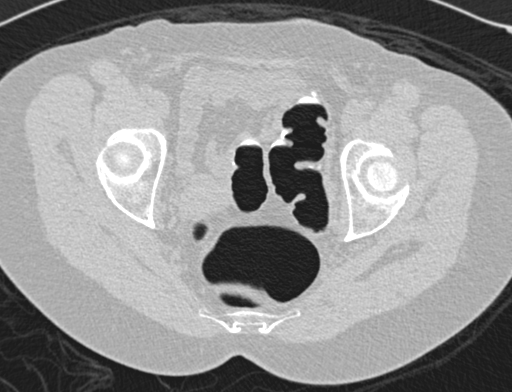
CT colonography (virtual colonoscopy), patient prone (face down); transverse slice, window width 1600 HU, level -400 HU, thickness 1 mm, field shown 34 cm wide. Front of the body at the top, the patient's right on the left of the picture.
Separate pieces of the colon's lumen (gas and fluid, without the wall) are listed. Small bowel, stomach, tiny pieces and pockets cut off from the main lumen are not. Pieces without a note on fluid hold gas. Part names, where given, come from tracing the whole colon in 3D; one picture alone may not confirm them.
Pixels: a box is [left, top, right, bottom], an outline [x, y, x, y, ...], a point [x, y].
Level: about 12 cm below the top of the iliac crests. The open lumen of the colon shows in 4 places.
1. Rectum near the sigmoid colon, near the midline: [203, 226, 318, 301]; 4.2 cm wide.
2. Upper rectum or lowest sigmoid colon, near the midline: [222, 295, 254, 306]; 0.6 cm wide.
3. Sigmoid colon, near the midline: [232, 139, 267, 210]; 2.1 cm wide; about 5% fluid, tagged bright, near 410 HU, up to 6 mm deep, fluid at [239, 139, 259, 147].
4. Sigmoid colon, on the patient's left: outline [314, 94, 326, 115, 326, 118, 321, 115, 315, 118, 324, 129, 325, 139, 320, 144, 323, 152, 317, 160, 296, 160, 293, 167, 298, 171, 315, 171, 321, 177, 327, 220, 318, 230, 300, 223, 293, 213, 295, 204, 306, 198, 304, 192, 298, 192, 287, 202, 276, 192, 269, 158, 273, 148, 290, 148, 294, 144, 286, 137, 293, 128, 284, 126, 284, 114, 296, 106, 299, 99]; 2.0 cm wide; fluid fills about 5%, tagged bright, near 560 HU, up to 8 mm deep, fluid at [296, 94, 319, 105].
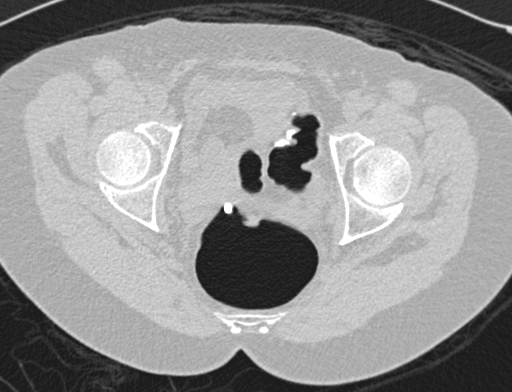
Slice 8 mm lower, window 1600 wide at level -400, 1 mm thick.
Colon lumen: 3 pieces.
1. Rectum, across the midline: [196, 207, 317, 308]; 5.4 cm wide; gas, with bright residue at its wall.
2. Sigmoid colon, near the midline: [239, 151, 261, 191]; 1.4 cm wide.
3. Sigmoid colon, on the patient's left: outline [308, 115, 313, 116, 318, 123, 314, 130, 316, 153, 299, 166, 301, 170, 310, 173, 308, 181, 300, 188, 289, 188, 269, 175, 270, 154, 274, 149, 292, 147, 298, 142, 293, 136, 301, 128, 294, 124, 294, 120]; 2.0 cm wide; gas, with bright residue at its wall.
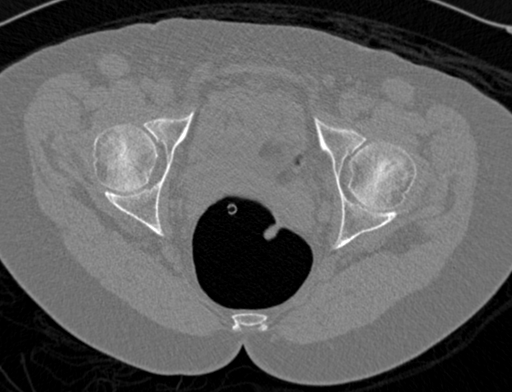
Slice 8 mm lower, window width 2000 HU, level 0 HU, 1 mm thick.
Colon lumen: one piece.
1. Rectum, across the midline: [193, 197, 311, 308]; 5.2 cm wide.